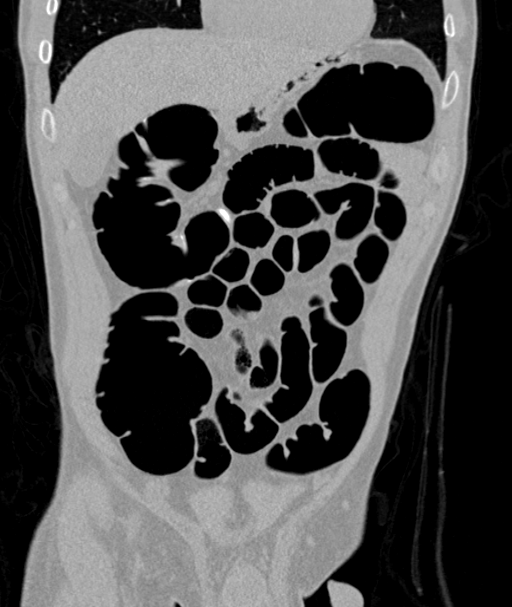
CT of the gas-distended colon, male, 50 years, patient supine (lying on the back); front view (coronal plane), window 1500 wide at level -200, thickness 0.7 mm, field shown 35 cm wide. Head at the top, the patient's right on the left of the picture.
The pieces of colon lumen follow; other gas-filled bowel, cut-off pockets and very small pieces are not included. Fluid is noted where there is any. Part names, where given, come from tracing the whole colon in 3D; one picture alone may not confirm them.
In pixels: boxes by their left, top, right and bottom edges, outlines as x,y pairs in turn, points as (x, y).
Colon lumen: 6 pieces.
| Part | Side | Place | Width | Content |
| --- | --- | --- | --- | --- |
| transverse colon near the hepatic flexure | on the patient's right | outline (132,132,148,159,143,163,150,172,138,176,136,186,152,184,168,190,171,196,153,203,158,207,178,204,175,227,165,235,170,237,172,246,184,255,188,253,185,230,197,215,213,211,225,224,227,245,214,256,207,271,167,286,143,288,118,277,102,253,97,235,105,229,95,226,94,205,101,192,110,198,114,196,108,187,111,178,118,181,121,169,130,168,120,156,119,144) | 4.4 cm | gas, with bright residue at its wall |
| cecum near the ascending colon | on the patient's right | (l=96, t=293, r=211, b=474) | 6.1 cm | gas |
| hepatic flexure | on the patient's right | outline (175,105,202,107,216,123,212,143,212,148,217,150,216,160,210,165,206,179,192,190,178,186,170,176,171,170,185,162,178,157,157,157,136,130,141,124,146,131,148,118) | 3.7 cm | gas |
| sigmoid colon | on the patient's left | outline (354,370,362,372,368,380,368,410,348,454,304,473,271,467,267,463,271,449,281,445,283,457,287,459,291,452,287,440,296,442,296,432,302,425,316,424,325,441,330,438,333,431,320,418,321,398,333,380,342,379) | 3.2 cm | gas |
| transverse colon | on the patient's left | (l=284, t=110, r=306, b=136) | 1.1 cm | gas |
| transverse colon | on the patient's left | (l=298, t=63, r=433, b=142) | 4.9 cm | gas |